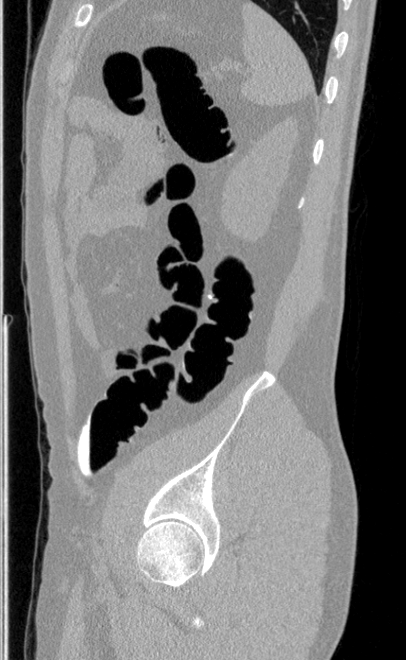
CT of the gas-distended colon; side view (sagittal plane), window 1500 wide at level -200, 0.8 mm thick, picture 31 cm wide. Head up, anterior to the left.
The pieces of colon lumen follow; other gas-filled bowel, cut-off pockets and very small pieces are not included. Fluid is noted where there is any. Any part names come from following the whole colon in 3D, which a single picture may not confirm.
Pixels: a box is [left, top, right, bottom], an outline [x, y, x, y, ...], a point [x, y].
The fluid lies against the front wall of the bowel, so the patient is prone (face down).
The plane lies 8 cm left of the midline. 4 separate pieces of colon lumen.
| Part | Place | Width | Content |
| --- | --- | --- | --- |
| sigmoid colon near the descending colon | outline [161, 364, 168, 364, 173, 370, 173, 377, 166, 385, 166, 397, 150, 410, 141, 401, 139, 408, 146, 415, 141, 426, 134, 424, 127, 440, 116, 442, 115, 452, 108, 461, 91, 469, 89, 474, 82, 472, 77, 458, 80, 435, 98, 403, 108, 399, 108, 389, 123, 377, 134, 383, 134, 372, 144, 369, 155, 378, 154, 367] | 3.1 cm | 15% of it is fluid, tagged bright, near 680 HU, up to 11 mm deep, fluid at [77, 417, 91, 474] |
| splenic flexure | [103, 53, 144, 114] | 2.8 cm | gas |
| descending colon running into the splenic flexure | outline [158, 47, 184, 53, 193, 62, 196, 71, 193, 74, 201, 84, 198, 88, 212, 101, 207, 108, 218, 108, 226, 120, 226, 126, 219, 132, 228, 133, 225, 145, 232, 145, 229, 152, 202, 161, 189, 155, 174, 139, 162, 113, 157, 83, 143, 61, 147, 50] | 3.5 cm | gas |
| descending colon near the sigmoid colon | outline [227, 259, 241, 263, 249, 275, 253, 290, 249, 295, 249, 322, 243, 335, 223, 338, 231, 344, 232, 351, 225, 358, 230, 363, 225, 366, 220, 381, 201, 398, 190, 401, 178, 392, 180, 376, 186, 383, 193, 381, 186, 368, 185, 354, 195, 351, 191, 342, 198, 328, 218, 323, 209, 316, 208, 309, 219, 301, 213, 292, 214, 284, 220, 280, 215, 273] | 2.7 cm | gas |